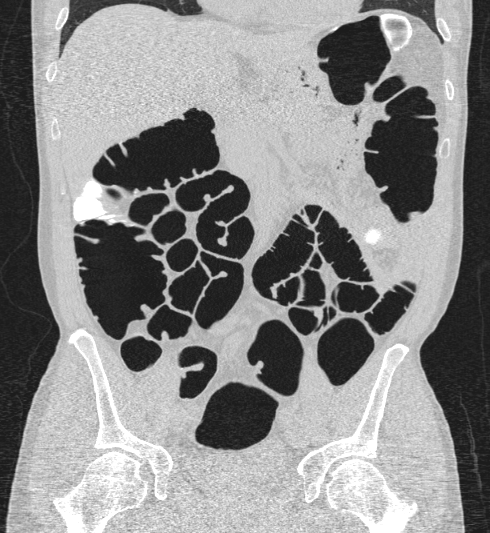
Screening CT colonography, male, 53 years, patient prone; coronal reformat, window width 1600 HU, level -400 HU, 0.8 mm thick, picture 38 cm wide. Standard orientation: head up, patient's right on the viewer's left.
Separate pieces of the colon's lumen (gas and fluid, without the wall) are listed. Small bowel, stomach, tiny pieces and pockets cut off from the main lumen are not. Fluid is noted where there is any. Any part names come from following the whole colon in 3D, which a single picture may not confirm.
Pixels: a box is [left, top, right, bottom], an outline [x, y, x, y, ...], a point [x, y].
The open lumen of the colon shows in 10 places.
1. Colonic loop, on the patient's right: outline [88, 182, 99, 186, 95, 198, 105, 211, 101, 215, 114, 215, 94, 220, 141, 229, 133, 239, 162, 250, 149, 255, 162, 264, 164, 300, 154, 308, 141, 303, 144, 318, 128, 322, 121, 338, 107, 334, 98, 321, 80, 275, 89, 269, 79, 264, 83, 258, 74, 237, 100, 242, 75, 231, 89, 220, 74, 217, 74, 202]; 5.3 cm wide; fluid fills about 10%, tagged bright, near 1000 HU, fluid at [74, 182, 114, 220].
2. Colonic loop, on the patient's right: outline [193, 108, 208, 114, 214, 124, 210, 132, 217, 146, 218, 161, 212, 168, 198, 173, 193, 167, 192, 176, 179, 176, 180, 181, 173, 186, 165, 177, 164, 189, 150, 185, 145, 189, 127, 189, 105, 184, 94, 176, 94, 167, 103, 156, 111, 166, 116, 165, 107, 153, 109, 148, 118, 145, 126, 158, 128, 151, 123, 142, 138, 139, 143, 131, 164, 126, 171, 120, 183, 122, 184, 114]; 4.2 cm wide.
3. Colonic loop, near the midline: [196, 383, 277, 449]; 4.8 cm wide.
4. Colonic loop, near the midline: [248, 320, 302, 394]; 3.3 cm wide.
5. Colonic loop, on the patient's left: [318, 16, 389, 104]; 4.6 cm wide.
6. Colonic loop, on the patient's left: [318, 319, 373, 385]; 3.8 cm wide.
7. Colonic loop, on the patient's left: [364, 86, 437, 221]; 4.4 cm wide.
8. Colonic loop, on the patient's left: [366, 229, 379, 243]; 1.0 cm wide; fluid-filled, almost no gas, tagged (530 HU).
9. Colonic loop, on the patient's left: outline [392, 77, 399, 78, 404, 85, 403, 87, 382, 101, 375, 100, 375, 90, 382, 82]; 1.2 cm wide.
10. Colonic loop, on the patient's left: [380, 14, 411, 49]; 2.0 cm wide; both gas and fluid.